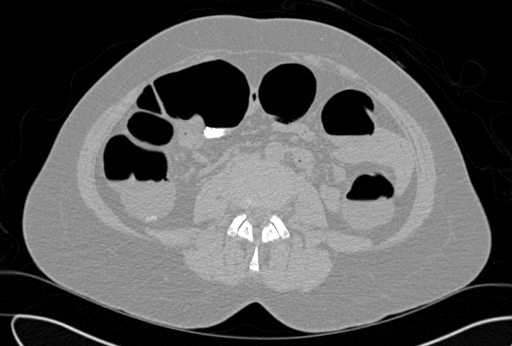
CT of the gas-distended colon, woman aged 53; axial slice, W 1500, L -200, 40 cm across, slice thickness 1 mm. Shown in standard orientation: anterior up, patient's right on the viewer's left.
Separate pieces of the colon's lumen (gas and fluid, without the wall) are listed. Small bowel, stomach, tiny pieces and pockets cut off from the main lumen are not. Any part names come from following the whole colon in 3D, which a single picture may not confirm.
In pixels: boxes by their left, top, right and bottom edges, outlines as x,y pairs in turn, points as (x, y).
Position: supine (face up), as the fluid layers on the back side.
Height: about 3 cm above the iliac crests. Colon lumen: 7 pieces.
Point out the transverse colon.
Near the midline, (l=259, t=64, r=315, b=123), 4.1 cm wide, no fluid; on the patient's left, (l=322, t=90, r=373, b=152), 3.5 cm wide, about 25% fluid, not tagged, about 40 HU, up to 16 mm deep, fluid at (l=326, t=133, r=373, b=152).
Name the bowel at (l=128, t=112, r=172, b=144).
Ascending colon near the cecum, 2.1 cm wide, no fluid.
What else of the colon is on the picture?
Ascending colon near the right colic (hepatic) flexure, on the patient's right, (l=104, t=135, r=174, b=221), 4.2 cm wide, fluid fills about 50%, not tagged, about 20 HU, up to 39 mm deep, fluid at (l=107, t=172, r=174, b=221).
Cecum near the ascending colon, on the patient's right, outline (149,85,159,108,159,112,142,108,137,104,138,98,144,91,144,89), 1.3 cm wide, filled with gas.
Cecum, on the patient's right, (l=154, t=60, r=248, b=137), 4.6 cm wide, fluid fills about 5%, tagged (1320 HU), up to 9 mm deep, fluid at (l=205, t=126, r=232, b=137).
Descending colon, on the patient's left, (l=344, t=175, r=392, b=225), 3.3 cm wide, about 55% fluid, untagged (20 HU), up to 23 mm deep, fluid at (l=344, t=197, r=391, b=225).